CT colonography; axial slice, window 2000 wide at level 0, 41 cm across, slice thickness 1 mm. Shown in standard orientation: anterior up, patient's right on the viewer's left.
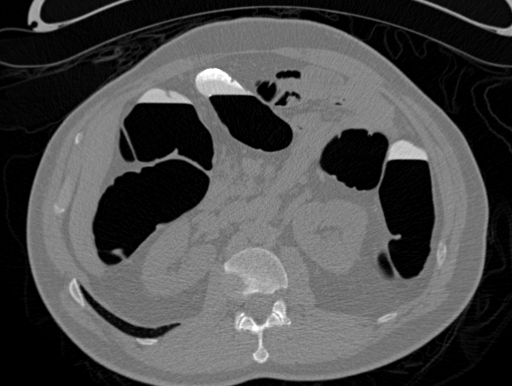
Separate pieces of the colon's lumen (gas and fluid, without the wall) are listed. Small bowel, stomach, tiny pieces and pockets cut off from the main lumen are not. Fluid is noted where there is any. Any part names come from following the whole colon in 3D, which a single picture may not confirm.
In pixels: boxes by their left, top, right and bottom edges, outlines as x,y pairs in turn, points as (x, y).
Patient prone (face down): fluid settles along the anterior wall.
The slice lies about 9 cm above the top of the iliac crests. 7 separate pieces of colon lumen.
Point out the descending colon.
On the patient's left, (l=379, t=140, r=433, b=277), 4.1 cm wide, 10% of it is fluid, tagged bright, near 540 HU, up to 18 mm deep, fluid at (l=387, t=140, r=428, b=161); on the patient's left, (l=379, t=255, r=391, b=274), 0.6 cm wide.
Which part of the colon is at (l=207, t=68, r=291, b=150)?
Transverse colon, 3.4 cm wide, fluid fills about 25%, tagged bright, near 690 HU, up to 23 mm deep, fluid at (l=207, t=68, r=251, b=96).
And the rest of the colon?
Transverse colon running into the right colic (hepatic) flexure, on the patient's right, outline (168,160,184,161,207,176,203,196,175,218,158,222,129,255,116,247,109,253,120,260,105,262,99,256,93,230,103,194,125,173,138,174,145,167), 4.8 cm wide.
Transverse colon, on the patient's right, (l=120, t=130, r=133, b=160), 0.8 cm wide.
Transverse colon, on the patient's right, (l=124, t=89, r=212, b=169), 4.8 cm wide, 15% of it is fluid, tagged (450 HU), up to 13 mm deep, fluid at (l=138, t=89, r=190, b=104).
Transverse colon near the left colic (splenic) flexure, on the patient's left, (l=320, t=129, r=387, b=189), 4.2 cm wide.